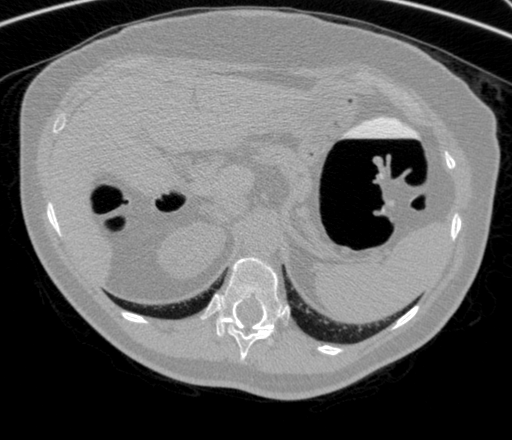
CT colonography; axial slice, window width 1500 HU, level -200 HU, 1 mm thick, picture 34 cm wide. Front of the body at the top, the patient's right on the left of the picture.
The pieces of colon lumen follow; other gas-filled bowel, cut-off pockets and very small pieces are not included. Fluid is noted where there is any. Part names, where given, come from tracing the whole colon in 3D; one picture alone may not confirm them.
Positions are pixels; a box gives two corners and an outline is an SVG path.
Position: prone (face down), as the fluid layers on the front side.
Level: about 14 cm above the top of the iliac crests. Colon lumen: 3 pieces.
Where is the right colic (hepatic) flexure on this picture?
On the patient's right, outline M102 186H107L109 188L117 190L120 193V198L124 202H126H121L117 206L105 212H96L92 197L95 191Z, 1.6 cm wide; on the patient's right, x1=108 y1=217 x2=123 y2=228, 0.6 cm wide.
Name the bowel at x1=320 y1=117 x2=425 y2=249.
Descending colon running into the splenic flexure, 3.6 cm wide, about 15% fluid, tagged bright, near 290 HU, up to 17 mm deep, fluid at x1=340 y1=117 x2=419 y2=141.